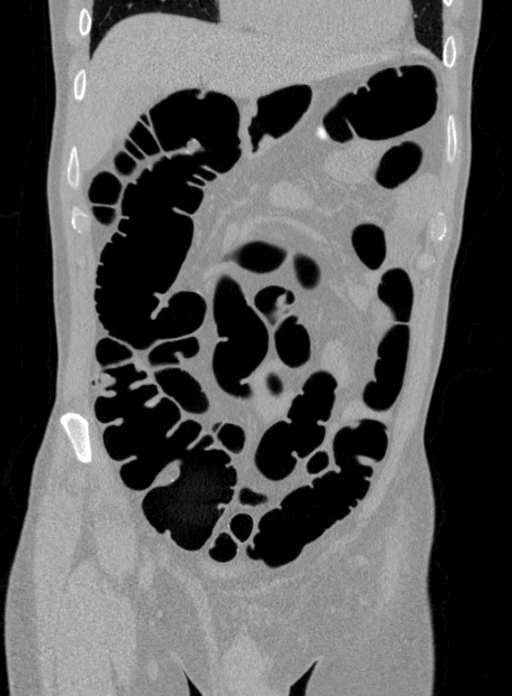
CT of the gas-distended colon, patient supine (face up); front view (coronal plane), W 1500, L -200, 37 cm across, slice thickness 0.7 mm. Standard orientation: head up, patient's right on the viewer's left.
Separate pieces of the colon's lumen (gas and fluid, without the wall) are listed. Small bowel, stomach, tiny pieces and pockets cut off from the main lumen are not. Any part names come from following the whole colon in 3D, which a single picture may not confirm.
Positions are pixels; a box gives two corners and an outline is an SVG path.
15 separate pieces of colon lumen.
1. Loop of colon, on the patient's right: x1=89 y1=172 x2=120 y2=204; 2.0 cm wide; gas-filled, no fluid.
2. Loop of colon, on the patient's right: x1=94 y1=207 x2=113 y2=222; 1.1 cm wide; filled with gas.
3. Loop of colon, on the patient's right: outline M191 90L198 100L213 92L234 103L239 155L224 171L201 163L214 175L207 179L193 172L203 184L185 181L201 190L192 213L171 207L191 220L190 243L167 289L152 293L158 301L149 318L168 308L175 294L192 292L205 305L199 326L136 348L110 335L99 318L98 266L113 235H127L119 230L121 220L130 218L122 210L127 186L137 185L144 170L151 172L164 158L205 150L194 137L165 150L150 114L172 94Z; 4.6 cm wide; no fluid.
4. Loop of colon, on the patient's right: outline M131 364L145 376L127 388L153 385L157 392L144 407L153 408L162 398L177 407L179 419L164 437L195 422L200 429L185 449L209 436L202 449L224 452L229 458L224 467L235 471V495L217 502L222 511L194 550L178 544L169 528L159 532L143 508L148 492L179 479L183 461H168L147 487L135 489L121 469L137 455L115 459L106 448L104 432L124 418L103 422L96 415L99 397L117 395L106 388L117 379L105 370Z; 4.0 cm wide; a trace of fluid.
5. Loop of colon, on the patient's right: x1=96 y1=339 x2=131 y2=365; 1.7 cm wide; gas-filled, no fluid.
6. Loop of colon, on the patient's right: x1=116 y1=153 x2=134 y2=174; 1.1 cm wide; gas only.
7. Loop of colon, on the patient's right: x1=126 y1=141 x2=142 y2=158; 0.5 cm wide; no fluid.
8. Loop of colon, on the patient's right: outline M138 122L151 135L157 145L158 151L150 153L149 155L130 136Z; 1.2 cm wide; filled with gas.
9. Loop of colon, near the midline: x1=213 y1=279 x2=267 y2=395; 2.8 cm wide; gas only.
10. Loop of colon, near the midline: x1=239 y1=243 x2=283 y2=271; 2.0 cm wide; no fluid.
11. Loop of colon, on the patient's left: outline M364 420L382 424L386 436L380 459L354 455L359 464L371 469L369 476L362 477L368 482L364 495L355 499L354 506H347V514L336 518L304 544L292 560L271 565L261 557L250 556L247 549L255 548L254 538L260 533L262 517L274 509L280 510L282 501L293 491L307 486L312 489L315 479L332 471L339 473L342 468L335 457L336 435L345 427L356 429Z; 3.5 cm wide; gas only.
12. Loop of colon, on the patient's left: outline M318 373L330 375L335 383L327 419L315 422L323 426V438L303 457L292 450L290 456L295 462L285 476L278 479L267 477L256 462L259 444L273 425L292 422L288 414L294 399L305 393L304 385Z; 2.5 cm wide; no fluid.
13. Loop of colon, on the patient's left: x1=297 y1=258 x2=317 y2=284; 1.3 cm wide; no fluid.
14. Loop of colon, on the patient's left: x1=324 y1=66 x2=436 y2=141; 4.0 cm wide; gas only.
15. Loop of colon, on the patient's left: x1=377 y1=143 x2=420 y2=187; 2.3 cm wide; gas only.